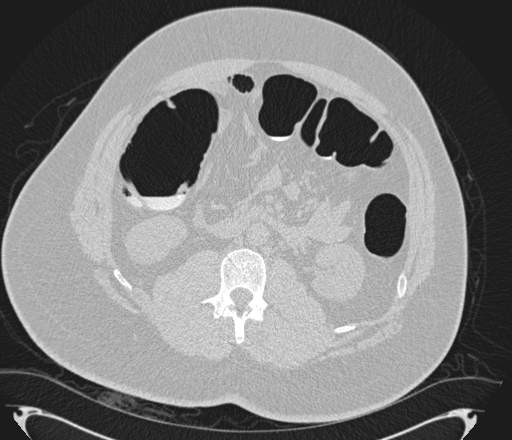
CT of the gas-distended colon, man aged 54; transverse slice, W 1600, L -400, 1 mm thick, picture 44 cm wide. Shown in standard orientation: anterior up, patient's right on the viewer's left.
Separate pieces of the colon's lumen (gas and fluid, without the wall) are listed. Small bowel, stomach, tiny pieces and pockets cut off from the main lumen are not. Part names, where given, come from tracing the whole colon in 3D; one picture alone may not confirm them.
Boxes give (left top right bottom), outlines (x y x y ...) and points (x y), in pixels.
The fluid lies against the posterior wall of the bowel, so the patient is supine (face up).
The slice lies about 8 cm above the top of the iliac crests. Colon lumen: 5 pieces.
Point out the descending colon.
On the patient's left, (365 194 405 255), 3.4 cm wide, no fluid.
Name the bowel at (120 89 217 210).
Ascending colon near the cecum, 6.0 cm wide, fluid fills about 10%, tagged bright, near 240 HU, up to 16 mm deep, fluid at (126 192 179 210).
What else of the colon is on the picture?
Transverse colon, on the patient's left, (259 75 316 135), 3.9 cm wide, gas, with bright residue at its wall.
Transverse colon, on the patient's left, outline (321 99 325 100 325 104 314 129 313 142 311 145 309 145 303 139 301 135 301 130 303 124 313 107), 1.2 cm wide, gas only.
Transverse colon, on the patient's left, outline (336 98 348 101 376 124 377 128 369 137 369 143 382 131 390 139 392 147 389 155 379 165 371 166 364 162 345 165 336 159 335 150 329 158 317 152 319 133 327 118 329 104), 4.0 cm wide, filled with gas.